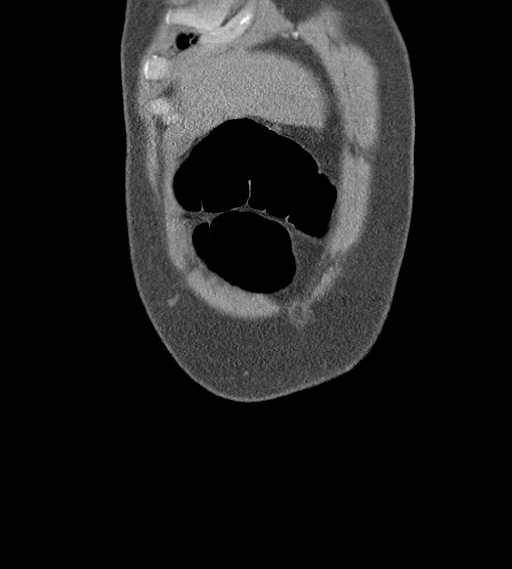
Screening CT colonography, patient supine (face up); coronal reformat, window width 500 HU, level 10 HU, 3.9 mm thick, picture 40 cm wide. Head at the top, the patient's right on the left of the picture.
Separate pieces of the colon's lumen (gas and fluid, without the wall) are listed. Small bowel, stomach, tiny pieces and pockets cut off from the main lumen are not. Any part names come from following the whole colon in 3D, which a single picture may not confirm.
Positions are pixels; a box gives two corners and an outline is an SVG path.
2 separate pieces of colon lumen.
1. Colonic loop, across the midline: outline M241 120L251 121L296 144L314 163L316 174L333 190L320 228L305 229L290 219L289 212L281 216L269 212L266 206L251 205L250 177L246 179L244 201L221 211L205 209L199 194L197 208L181 198L178 177L199 146L220 126Z; 5.1 cm wide; gas-filled, no fluid.
2. Colonic loop, across the midline: x1=196 y1=212 x2=292 y2=289; 5.3 cm wide; gas only.